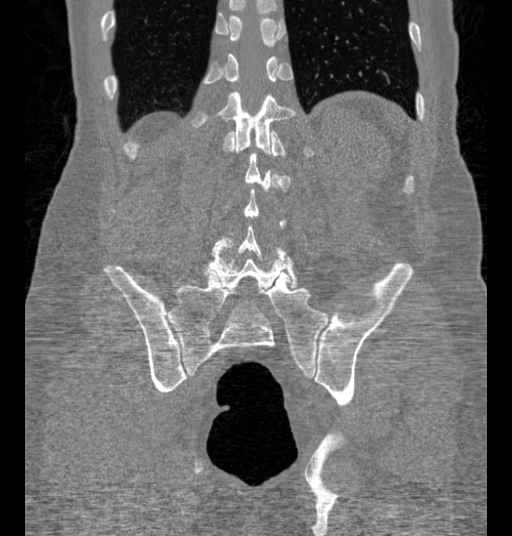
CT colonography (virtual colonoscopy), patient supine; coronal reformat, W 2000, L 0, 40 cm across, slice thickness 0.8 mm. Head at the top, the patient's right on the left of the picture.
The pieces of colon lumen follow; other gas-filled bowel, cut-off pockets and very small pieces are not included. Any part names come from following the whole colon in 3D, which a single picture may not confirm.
In pixels: boxes by their left, top, right and bottom edges, outlines as x,y pairs in turn, points as (x, y).
Colon lumen: one piece.
1. Rectum near the sigmoid colon, near the midline: (l=207, t=362, r=297, b=485); 6.0 cm wide; filled with gas.